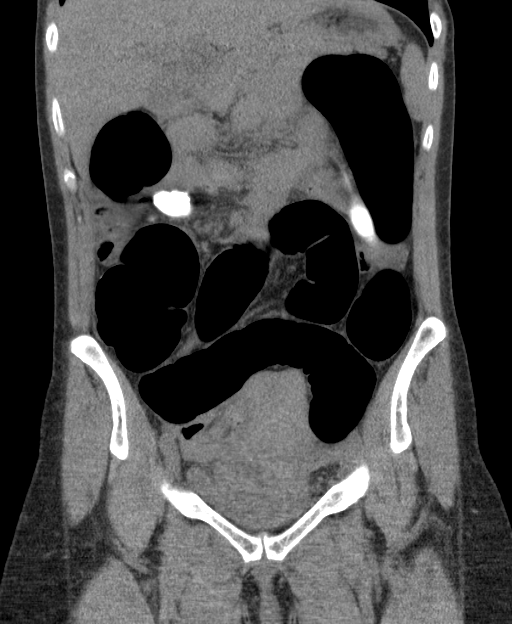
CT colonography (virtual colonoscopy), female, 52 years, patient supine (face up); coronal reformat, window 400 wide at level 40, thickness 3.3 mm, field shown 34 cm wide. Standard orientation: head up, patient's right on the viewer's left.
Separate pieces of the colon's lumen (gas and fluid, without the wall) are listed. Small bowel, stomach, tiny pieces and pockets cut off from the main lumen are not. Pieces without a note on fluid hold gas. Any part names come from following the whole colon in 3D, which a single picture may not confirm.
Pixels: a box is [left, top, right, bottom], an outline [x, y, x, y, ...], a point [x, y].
Colon lumen: 9 pieces.
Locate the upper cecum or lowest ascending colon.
On the patient's right, [97, 225, 197, 369], 4.5 cm wide.
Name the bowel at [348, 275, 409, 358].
Junction of the sigmoid and descending colon, 3.8 cm wide.
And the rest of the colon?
Ascending colon near the hepatic flexure, on the patient's right, [92, 114, 169, 197], 4.2 cm wide.
Sigmoid colon, across the midline, outline [264, 321, 333, 333, 370, 367, 372, 386, 360, 413, 340, 437, 325, 438, 315, 430, 311, 419, 316, 398, 310, 380, 313, 372, 288, 361, 276, 360, 251, 371, 234, 391, 186, 420, 168, 419, 144, 397, 141, 383, 145, 377, 208, 350, 231, 333], 3.8 cm wide.
Cecum, on the patient's right, [154, 191, 188, 213], 1.4 cm wide, fluid-filled, almost no gas, tagged bright, near 1710 HU.
Sigmoid colon, near the midline, outline [238, 248, 248, 249, 260, 260, 264, 268, 262, 281, 230, 324, 216, 334, 205, 336, 199, 330, 197, 314, 207, 272, 221, 255], 3.4 cm wide.
Sigmoid colon, on the patient's left, outline [303, 202, 323, 204, 337, 215, 351, 243, 355, 287, 344, 312, 332, 321, 308, 318, 295, 312, 290, 303, 300, 283, 318, 284, 319, 280, 308, 274, 309, 253, 336, 233, 328, 231, 301, 248, 283, 250, 275, 239, 274, 220, 284, 209], 2.9 cm wide.
Descending colon running into the splenic flexure, on the patient's left, outline [353, 56, 374, 58, 388, 69, 408, 120, 408, 222, 404, 233, 394, 239, 381, 233, 335, 125, 309, 98, 304, 84, 308, 69, 321, 58], 5.0 cm wide.
Transverse colon, on the patient's left, [356, 212, 369, 231], 0.8 cm wide, filled with fluid, tagged bright, near 750 HU.